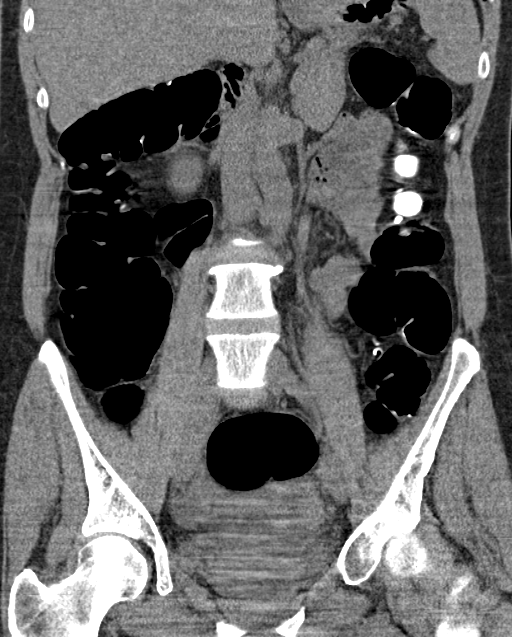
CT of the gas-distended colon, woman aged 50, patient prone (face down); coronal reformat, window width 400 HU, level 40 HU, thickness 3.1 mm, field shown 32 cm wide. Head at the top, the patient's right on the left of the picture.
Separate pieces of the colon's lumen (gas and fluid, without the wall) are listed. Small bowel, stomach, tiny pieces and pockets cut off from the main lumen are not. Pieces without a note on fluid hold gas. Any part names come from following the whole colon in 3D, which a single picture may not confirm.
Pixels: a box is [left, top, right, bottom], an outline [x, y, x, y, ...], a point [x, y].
Colon lumen: 12 pieces.
Stretch from the hepatic flexure to the upper cecum or lowest ascending colon, on the patient's right, at outline [198, 71, 210, 72, 219, 91, 196, 134, 183, 133, 182, 120, 164, 148, 147, 150, 142, 133, 134, 158, 124, 159, 120, 148, 117, 157, 111, 150, 98, 154, 101, 163, 110, 164, 102, 177, 123, 179, 110, 201, 115, 213, 143, 214, 152, 226, 149, 251, 126, 255, 126, 265, 152, 261, 158, 270, 154, 283, 165, 281, 170, 295, 165, 326, 143, 374, 116, 372, 70, 349, 63, 328, 64, 318, 72, 322, 77, 315, 66, 311, 62, 295, 91, 286, 61, 283, 59, 244, 67, 236, 99, 248, 109, 244, 71, 233, 69, 221, 114, 212, 71, 210, 78, 193, 103, 197, 107, 192, 100, 185, 75, 190, 70, 169, 93, 167, 83, 159, 70, 163, 59, 144, 69, 128, 107, 104, 141, 90, 154, 94, 156, 86, 170, 88]: 5.5 cm wide, a trace of fluid. Upper cecum or lowest ascending colon, on the patient's right, at outline [74, 359, 81, 362, 84, 365, 90, 366, 93, 369, 110, 376, 111, 378, 115, 379, 114, 382, 101, 384, 100, 386, 91, 386, 83, 378, 73, 360]: 1.0 cm wide. Cecum, on the patient's right, at [106, 388, 139, 416]: 1.7 cm wide. Sigmoid colon, near the midline, at [208, 414, 316, 487]: 4.2 cm wide. Splenic flexure, on the patient's left, at [351, 50, 413, 106]: 3.0 cm wide. Sigmoid colon, on the patient's left, at [352, 270, 449, 351]: 2.9 cm wide. Sigmoid colon, on the patient's left, at [366, 404, 391, 429]: 1.3 cm wide. Transverse colon, on the patient's left, at [372, 230, 442, 265]: 1.7 cm wide. Junction of the sigmoid and descending colon, on the patient's left, at outline [396, 347, 407, 348, 412, 352, 412, 361, 424, 362, 428, 374, 422, 392, 416, 397, 416, 405, 407, 412, 399, 412, 378, 397, 378, 390, 382, 384, 397, 377, 395, 371, 387, 370, 381, 377, 372, 373, 373, 367, 385, 353]: 2.0 cm wide. Transverse colon, on the patient's left, at [396, 193, 419, 214]: 1.4 cm wide, filled with fluid, tagged (1770 HU). Splenic flexure, on the patient's left, at [398, 80, 449, 138]: 2.3 cm wide. Transverse colon, on the patient's left, at [398, 155, 413, 173]: 0.9 cm wide, filled with fluid, tagged (960 HU).